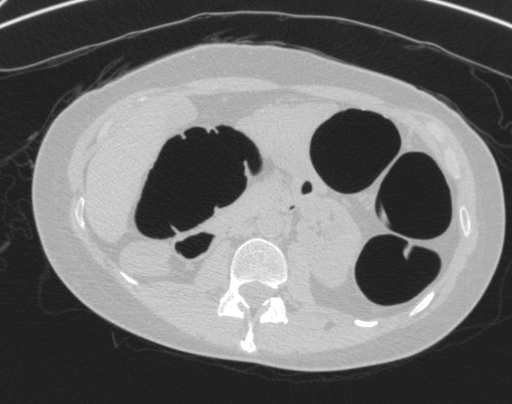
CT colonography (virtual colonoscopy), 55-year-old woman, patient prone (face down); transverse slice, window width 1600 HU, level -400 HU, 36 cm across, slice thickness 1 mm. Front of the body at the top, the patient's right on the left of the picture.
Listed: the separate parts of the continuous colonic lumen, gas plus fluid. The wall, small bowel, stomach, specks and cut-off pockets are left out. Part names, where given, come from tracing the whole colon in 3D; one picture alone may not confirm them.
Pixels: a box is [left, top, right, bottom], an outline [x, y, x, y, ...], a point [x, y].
Level: about 10 cm above the top of the iliac crests. 4 separate pieces of colon lumen.
1. Colon, on the patient's right: outline [220, 126, 239, 132, 253, 144, 260, 162, 257, 171, 253, 172, 244, 159, 242, 191, 231, 202, 214, 205, 211, 215, 192, 227, 180, 230, 170, 224, 174, 233, 166, 237, 143, 233, 137, 225, 136, 212, 163, 147, 176, 136, 184, 140, 189, 129, 201, 128, 208, 134, 212, 130, 218, 134]; 5.3 cm wide; gas only.
2. Colon, on the patient's left: [311, 109, 399, 192]; 5.2 cm wide; no fluid.
3. Colon, on the patient's left: [356, 235, 439, 304]; 3.8 cm wide; no fluid.
4. Colon, on the patient's left: [376, 153, 450, 238]; 4.7 cm wide; gas only.